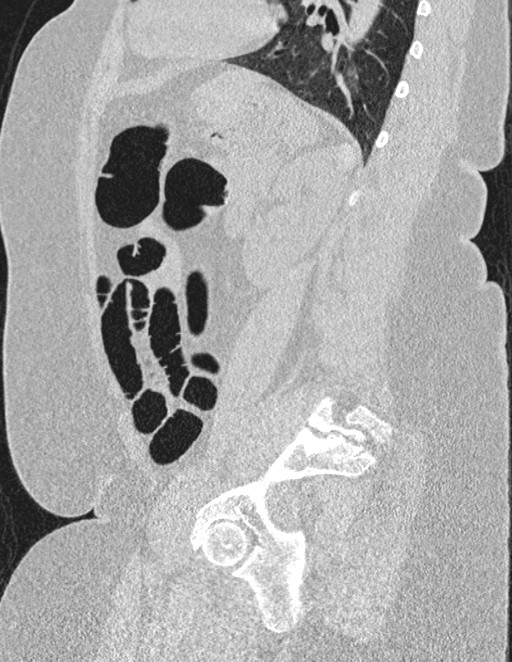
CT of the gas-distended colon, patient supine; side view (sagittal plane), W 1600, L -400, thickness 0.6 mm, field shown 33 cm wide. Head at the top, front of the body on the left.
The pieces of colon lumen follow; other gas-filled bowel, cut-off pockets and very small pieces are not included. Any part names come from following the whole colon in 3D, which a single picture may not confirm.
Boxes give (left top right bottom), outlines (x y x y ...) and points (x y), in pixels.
The plane lies 5 cm left of the midline. The open lumen of the colon shows in 4 places.
1. Colonic loop: (96 127 167 226); 3.3 cm wide; filled with gas.
2. Colonic loop: (163 158 225 229); 3.0 cm wide; gas-filled, no fluid.
3. Colonic loop: (187 273 206 333); 1.2 cm wide; no fluid.
4. Colonic loop: (193 354 217 372); 0.9 cm wide; filled with gas.